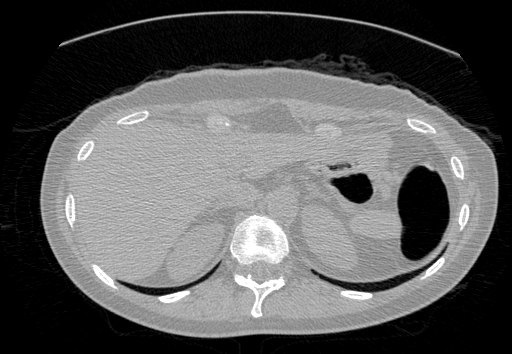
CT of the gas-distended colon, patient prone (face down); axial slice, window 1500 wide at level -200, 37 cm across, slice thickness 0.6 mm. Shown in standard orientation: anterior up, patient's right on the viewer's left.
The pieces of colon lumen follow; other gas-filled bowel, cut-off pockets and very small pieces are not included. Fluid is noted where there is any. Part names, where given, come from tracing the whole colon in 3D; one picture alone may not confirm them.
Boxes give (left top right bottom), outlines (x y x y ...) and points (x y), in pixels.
The slice lies about 18 cm above the top of the iliac crests. The open lumen of the colon shows in one place.
1. Splenic flexure, on the patient's left: (398 166 448 259); 3.5 cm wide.
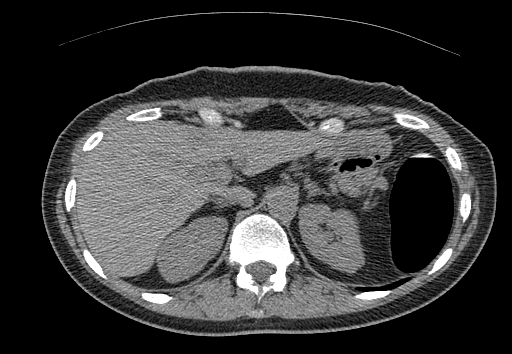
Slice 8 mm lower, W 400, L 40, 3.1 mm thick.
Colon lumen: one piece.
1. Splenic flexure, on the patient's left: (390 154 452 270); 4.5 cm wide; under 5% fluid, tagged bright, near 280 HU, up to 4 mm deep, fluid at (414 154 431 158).
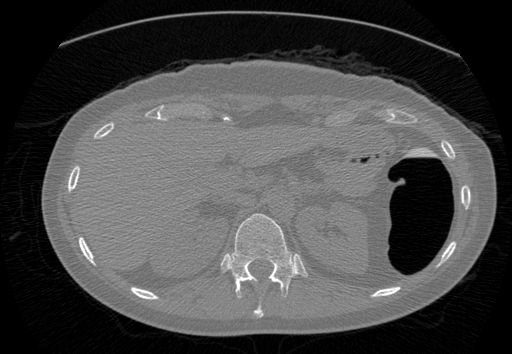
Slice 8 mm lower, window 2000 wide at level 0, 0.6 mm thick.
One piece of colon lumen.
1. Splenic flexure, on the patient's left: (388 148 453 274); 4.4 cm wide; fluid fills about 5%, contrast-tagged, about 340 HU, up to 8 mm deep, fluid at (404 148 437 158).